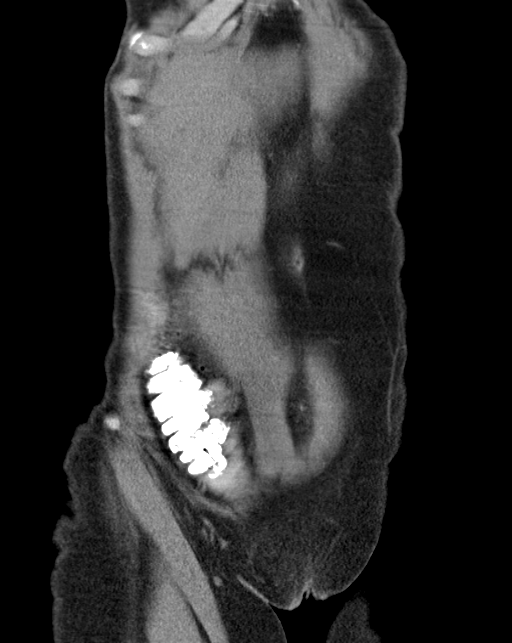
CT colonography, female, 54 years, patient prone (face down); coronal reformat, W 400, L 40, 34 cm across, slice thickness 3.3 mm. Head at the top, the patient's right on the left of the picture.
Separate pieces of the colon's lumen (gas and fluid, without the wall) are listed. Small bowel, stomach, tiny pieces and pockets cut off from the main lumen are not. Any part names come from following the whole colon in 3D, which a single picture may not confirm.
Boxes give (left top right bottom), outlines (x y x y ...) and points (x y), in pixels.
The open lumen of the colon shows in one place.
1. Cecum near the ascending colon, on the patient's right: outline (167 355 174 356 168 370 187 368 188 377 197 380 199 390 210 390 218 396 212 403 219 406 207 407 205 411 220 419 228 428 225 440 235 444 234 450 223 455 244 473 236 486 220 488 207 483 201 474 188 471 194 458 182 461 182 451 169 448 173 434 162 431 165 421 159 420 153 406 163 391 151 388 151 379 164 371 153 372 152 367); 3.0 cm wide; filled with fluid, tagged bright, near 1100 HU.